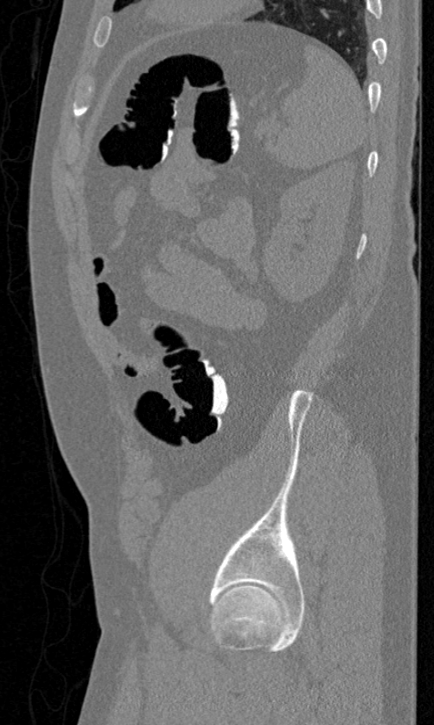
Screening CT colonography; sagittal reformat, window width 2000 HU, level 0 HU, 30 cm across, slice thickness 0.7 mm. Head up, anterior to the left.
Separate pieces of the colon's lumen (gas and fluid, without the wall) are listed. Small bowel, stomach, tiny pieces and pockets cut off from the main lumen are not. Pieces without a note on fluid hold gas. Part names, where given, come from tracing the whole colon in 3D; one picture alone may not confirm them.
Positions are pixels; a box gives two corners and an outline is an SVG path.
The fluid lies against the back wall of the bowel, so the patient is supine.
The plane lies 9 cm left of the midline. The open lumen of the colon shows in 4 places.
| Part | Place | Width | Content |
| --- | --- | --- | --- |
| left colic (splenic) flexure running into the transverse colon | outline M184 55L213 61L220 68L223 83L216 80L193 86L184 76L181 91L170 96L173 127L166 130L160 159L147 168L141 164H108L100 142L115 125L120 131L126 130L123 124L130 129L136 127V122L125 116L133 110L127 101L137 98L131 90L141 83V75L160 61Z | 2.7 cm | gas, with bright residue at its wall |
| descending colon near the sigmoid colon | outline M185 349L197 351L196 360L208 361V366L214 369L212 375L223 379L227 403L218 414L221 420L218 429L197 442L182 434L180 443L176 444L152 434L138 419L136 409L146 392H157L167 400L168 410L174 409L172 420L176 423L180 416L185 417L184 408H193L174 388V384L183 379H173L176 372L172 371L182 364L169 367L164 362L165 356Z | 2.6 cm | fluid fills about 15%, contrast-tagged, about 1000 HU, fluid at outline M202 360L208 361V366L214 369L212 375L220 376L223 379L225 385L227 403L224 411L218 414L221 420L220 426H217V420L215 418L217 417V415L215 413L209 412L212 406L213 384L210 377L206 376L204 365L201 362Z |
| descending colon | outline M163 326L168 327L172 331H174L181 338V341L185 345L171 350H167L170 346L163 345V343L155 337L156 329Z | 1.1 cm | gas |
| descending colon near the left colic (splenic) flexure | x1=193 y1=88 x2=238 y2=163 | 3.0 cm | 15% of it is fluid, contrast-tagged, about 800 HU, up to 9 mm deep, fluid at x1=226 y1=97 x2=238 y2=151 |